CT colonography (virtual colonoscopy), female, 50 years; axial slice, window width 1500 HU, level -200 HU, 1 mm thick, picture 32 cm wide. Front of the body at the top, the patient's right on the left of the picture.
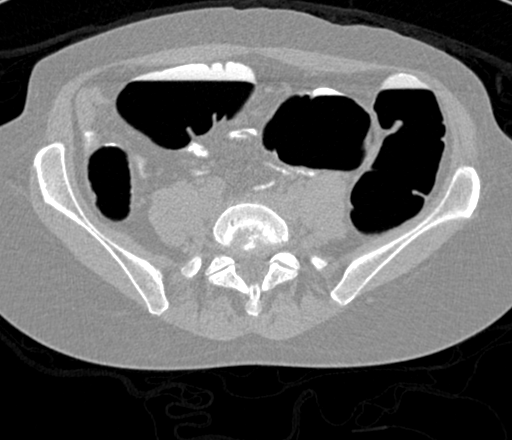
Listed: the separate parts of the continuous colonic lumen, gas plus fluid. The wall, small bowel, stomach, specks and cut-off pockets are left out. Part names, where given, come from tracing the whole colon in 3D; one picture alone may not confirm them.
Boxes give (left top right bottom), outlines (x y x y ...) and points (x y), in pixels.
Patient prone (lying on the front): fluid settles along the front wall.
Level: about 3 cm below the iliac crests. The open lumen of the colon shows in 4 places.
Ascending colon, on the patient's right, at (89 147 129 219): 2.4 cm wide, gas only. Transverse colon, on the patient's right, at (117 62 254 148): 4.1 cm wide, fluid fills about 25%, tagged (520 HU), up to 14 mm deep, fluid at (132 62 254 84). Transverse colon, on the patient's left, at (263 88 369 169): 4.8 cm wide, a little fluid, contrast-tagged, about 760 HU, up to 7 mm deep, fluid at (305 88 341 98). Sigmoid colon near the descending colon, on the patient's left, at outline (398 73 414 75 431 88 444 126 439 138 443 148 430 190 426 194 415 188 410 191 423 199 419 210 397 225 365 232 352 221 351 194 360 178 374 169 385 138 404 123 399 118 384 128 374 108 384 81): 3.6 cm wide, fluid fills about 5%, tagged (370 HU), up to 12 mm deep, fluid at (379 73 431 91).